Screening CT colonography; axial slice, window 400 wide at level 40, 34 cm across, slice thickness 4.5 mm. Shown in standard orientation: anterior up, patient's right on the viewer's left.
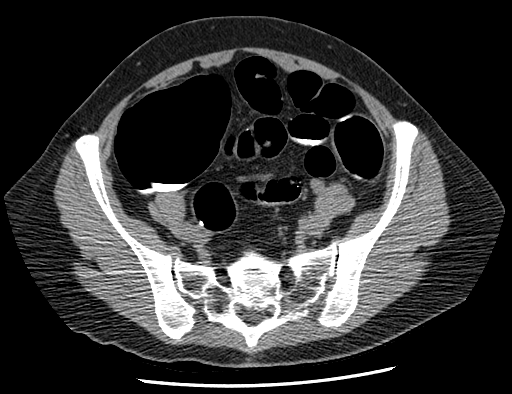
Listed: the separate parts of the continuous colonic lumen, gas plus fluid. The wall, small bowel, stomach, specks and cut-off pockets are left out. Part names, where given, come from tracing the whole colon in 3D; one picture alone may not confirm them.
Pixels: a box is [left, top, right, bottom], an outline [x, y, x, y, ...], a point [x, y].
The fluid lies against the back wall of the bowel, so the patient is supine (face up).
Level: about 4 cm below the top of the iliac crests. 3 separate pieces of colon lumen.
1. Stretch from the ascending colon to the cecum, on the patient's right: [116, 77, 228, 190]; 5.9 cm wide; under 5% fluid, tagged bright, near 980 HU, up to 7 mm deep, fluid at [153, 181, 185, 190].
2. Sigmoid colon, on the patient's right: [195, 184, 233, 228]; 2.4 cm wide; gas-filled, no fluid.
3. Junction of the sigmoid and descending colon, on the patient's left: [336, 118, 381, 175]; 2.8 cm wide; gas, with bright residue at its wall.